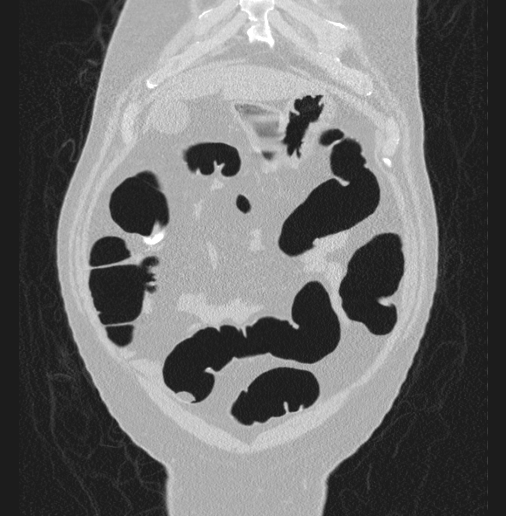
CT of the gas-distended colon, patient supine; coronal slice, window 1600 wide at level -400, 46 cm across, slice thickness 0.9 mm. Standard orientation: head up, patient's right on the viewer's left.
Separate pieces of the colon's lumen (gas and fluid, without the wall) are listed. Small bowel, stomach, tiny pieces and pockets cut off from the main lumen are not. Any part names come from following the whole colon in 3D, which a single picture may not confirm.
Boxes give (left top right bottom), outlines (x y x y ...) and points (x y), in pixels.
Colon lumen: 10 pieces.
1. Cecum near the ascending colon, on the patient's right: (89 258 155 324); 4.5 cm wide; no fluid.
2. Ascending colon near the cecum, on the patient's right: (90 237 129 265); 2.5 cm wide; filled with gas.
3. Cecum, on the patient's right: (106 326 132 345); 1.6 cm wide; gas-filled, no fluid.
4. Transverse colon, on the patient's right: (110 172 167 235); 4.6 cm wide; gas-filled; some tagged residue lies along the wall.
5. Sigmoid colon, across the midline: outline (310 282 322 286 338 321 339 338 330 352 313 362 284 358 269 351 234 355 217 370 204 368 213 382 208 394 199 401 191 392 176 392 167 385 163 374 167 357 177 345 207 327 218 332 223 326 234 327 246 338 247 327 272 318 285 320 298 329 292 307 297 294); 3.8 cm wide; gas-filled, no fluid.
6. Transverse colon, on the patient's right: (186 143 239 175); 2.2 cm wide; a trace of fluid.
7. Sigmoid colon, near the midline: (232 368 318 423); 3.4 cm wide; gas-filled, no fluid.
8. Transverse colon, on the patient's left: outline (344 140 359 146 364 159 362 166 377 183 378 202 371 213 353 225 316 236 311 247 290 255 279 244 288 217 322 183 331 179 343 187 350 183 334 174 331 164 334 146); 4.5 cm wide; filled with gas.
9. Transverse colon, on the patient's left: outline (335 129 338 130 342 134 342 136 328 144 323 144 321 142 322 135 330 130 332 131); 1.0 cm wide; no fluid.
10. Descending colon, on the patient's left: (339 233 403 333); 4.8 cm wide; filled with gas.